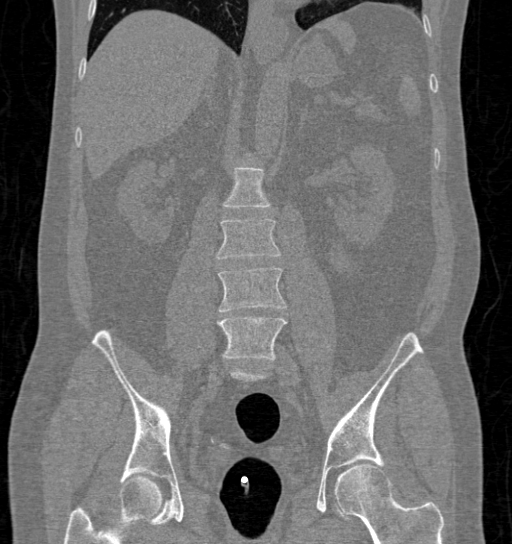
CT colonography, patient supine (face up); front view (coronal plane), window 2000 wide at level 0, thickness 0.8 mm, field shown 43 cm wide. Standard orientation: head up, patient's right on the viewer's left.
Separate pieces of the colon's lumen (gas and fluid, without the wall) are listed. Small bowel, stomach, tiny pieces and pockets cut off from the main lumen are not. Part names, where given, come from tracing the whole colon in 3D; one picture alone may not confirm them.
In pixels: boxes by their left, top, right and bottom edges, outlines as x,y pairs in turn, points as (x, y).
The open lumen of the colon shows in 2 places.
1. Rectum, near the midline: (l=220, t=457, r=280, b=537); 4.7 cm wide; gas-filled; some tagged residue lies along the wall.
2. Rectosigmoid region, near the midline: (l=236, t=393, r=279, b=441); 3.4 cm wide; filled with gas.